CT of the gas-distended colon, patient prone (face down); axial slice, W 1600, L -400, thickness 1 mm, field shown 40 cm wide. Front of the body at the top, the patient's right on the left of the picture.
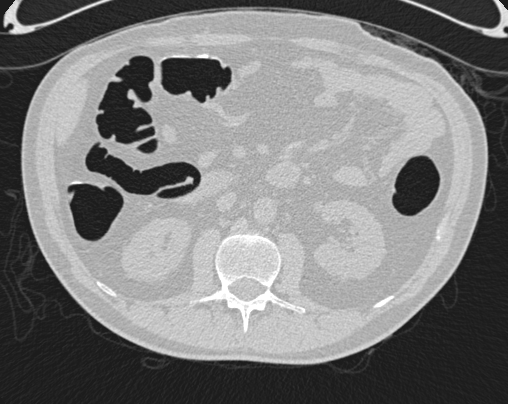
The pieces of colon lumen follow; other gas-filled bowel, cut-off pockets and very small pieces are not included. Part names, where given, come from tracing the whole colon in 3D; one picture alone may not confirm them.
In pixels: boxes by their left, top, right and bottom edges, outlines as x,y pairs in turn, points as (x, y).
The slice lies about 10 cm above the iliac crests. 5 separate pieces of colon lumen.
Ascending colon, on the patient's right, at (l=68, t=184, r=122, b=239): 3.3 cm wide, gas-filled, no fluid. Transverse colon near the right colic (hepatic) flexure, on the patient's right, at outline (139,56,147,57,152,62,152,79,147,82,150,97,144,101,132,88,126,91,126,97,133,102,131,106,134,109,142,109,151,119,148,123,139,124,134,131,152,127,153,134,130,142,116,140,114,133,104,137,99,131,97,116,105,111,99,106,108,85,111,82,121,82,123,79,116,74,128,66,132,58): 2.6 cm wide, gas only. Transverse colon running into the right colic (hepatic) flexure, on the patient's right, at (l=138, t=139, r=156, b=152): 0.8 cm wide, gas-filled, no fluid. Transverse colon, on the patient's right, at (l=162, t=54, r=230, b=101): 3.1 cm wide, a little fluid, tagged bright, near 540 HU, up to 4 mm deep, fluid at (l=198, t=54, r=211, b=58). Descending colon, on the patient's left, at (l=393, t=156, r=438, b=214): 3.2 cm wide, gas only.
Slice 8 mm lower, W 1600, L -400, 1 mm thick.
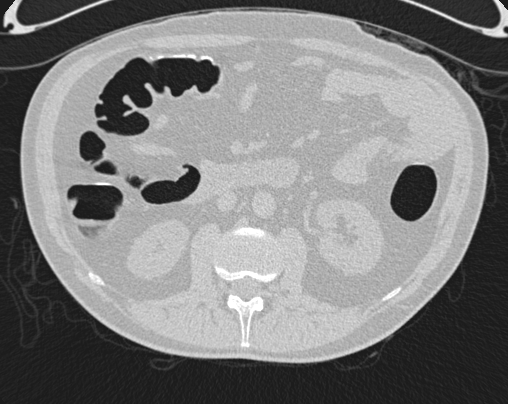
3 separate pieces of colon lumen.
Ascending colon, on the patient's right, at (l=68, t=185, r=121, b=219): 2.6 cm wide, gas, with bright residue at its wall. Transverse colon, on the patient's right, at outline (180,54,209,57,218,69,216,82,205,91,192,84,179,95,173,95,169,86,164,85,162,91,157,91,146,81,143,87,151,98,149,105,138,106,127,93,121,97,130,108,121,115,126,117,134,112,142,115,148,122,145,129,123,134,99,126,98,121,108,118,104,114,96,115,96,105,104,103,100,95,130,61,140,58,153,67,154,57): 2.8 cm wide, under 5% fluid, tagged bright, near 360 HU, up to 6 mm deep, fluid at (l=174, t=54, r=209, b=61). Descending colon, on the patient's left, at (l=391, t=166, r=435, b=220): 3.1 cm wide, gas-filled, no fluid.
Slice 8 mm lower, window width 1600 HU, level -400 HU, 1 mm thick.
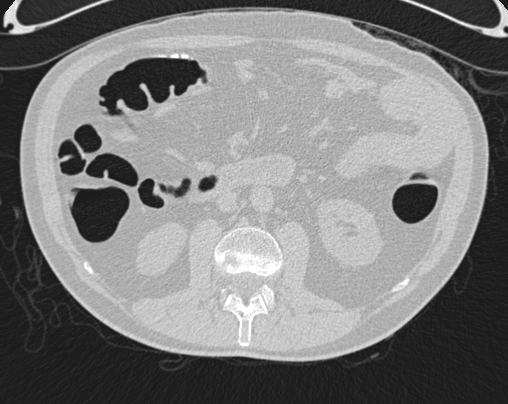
The open lumen of the colon shows in 3 places.
Ascending colon, on the patient's right, at (l=71, t=187, r=128, b=241): 3.5 cm wide, gas only. Transverse colon, on the patient's right, at outline (172,54,191,57,204,74,179,94,175,93,175,85,171,83,168,95,160,102,153,98,142,81,138,87,147,102,143,109,129,107,121,97,115,101,115,109,120,110,119,113,111,114,105,105,100,104,106,99,100,94,100,89,116,72,139,60): 2.6 cm wide, under 5% fluid, tagged bright, near 330 HU, up to 5 mm deep, fluid at (l=166, t=54, r=193, b=60). Descending colon, on the patient's left, at (l=393, t=184, r=436, b=222): 2.9 cm wide, filled with gas.